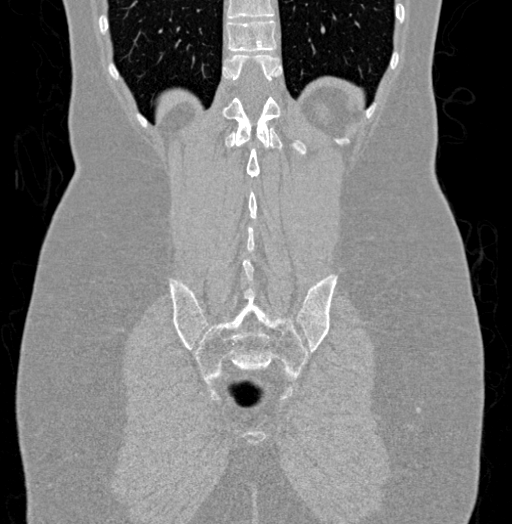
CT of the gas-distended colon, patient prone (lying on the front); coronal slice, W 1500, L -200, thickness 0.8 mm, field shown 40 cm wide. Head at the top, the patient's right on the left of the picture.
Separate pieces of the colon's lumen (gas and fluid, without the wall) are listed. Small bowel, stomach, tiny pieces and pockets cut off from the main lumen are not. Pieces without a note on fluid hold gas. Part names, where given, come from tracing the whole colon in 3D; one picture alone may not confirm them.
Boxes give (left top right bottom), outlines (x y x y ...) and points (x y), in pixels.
The open lumen of the colon shows in one place.
Rectosigmoid region, near the midline, at (232 383 258 405): 1.6 cm wide.